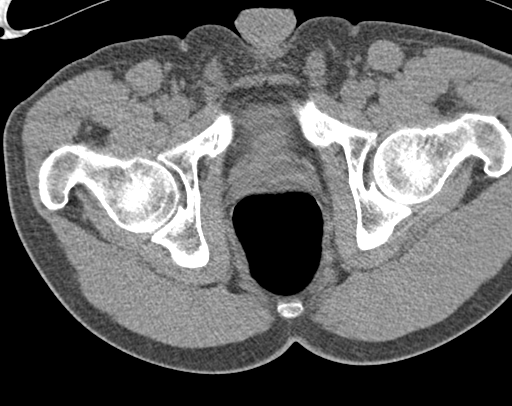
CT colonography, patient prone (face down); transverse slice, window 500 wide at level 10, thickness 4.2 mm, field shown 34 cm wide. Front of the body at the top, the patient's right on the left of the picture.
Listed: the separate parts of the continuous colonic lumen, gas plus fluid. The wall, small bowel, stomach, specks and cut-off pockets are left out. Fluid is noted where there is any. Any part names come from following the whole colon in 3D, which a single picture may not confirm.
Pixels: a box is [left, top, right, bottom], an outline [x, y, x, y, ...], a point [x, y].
The slice lies about 16 cm below the iliac crests. One piece of colon lumen.
1. Rectum, near the midline: [234, 195, 320, 292]; 5.0 cm wide.
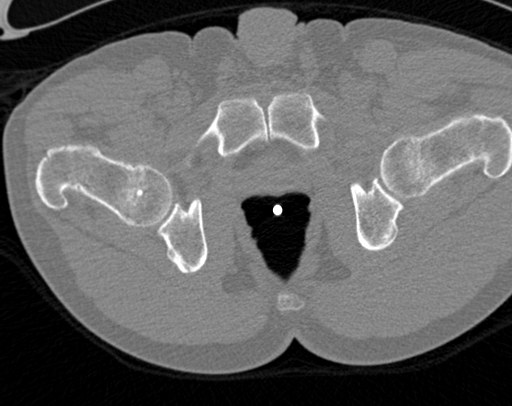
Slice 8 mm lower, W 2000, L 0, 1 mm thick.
Colon lumen: one piece.
1. Rectum, near the midline: outline [289, 194, 301, 194, 308, 198, 306, 209, 309, 215, 303, 228, 303, 245, 296, 265, 284, 277, 268, 265, 258, 247, 257, 237, 252, 236, 253, 227, 248, 223, 242, 203, 254, 197, 278, 198]; 3.4 cm wide; gas-filled; some tagged residue lies along the wall.
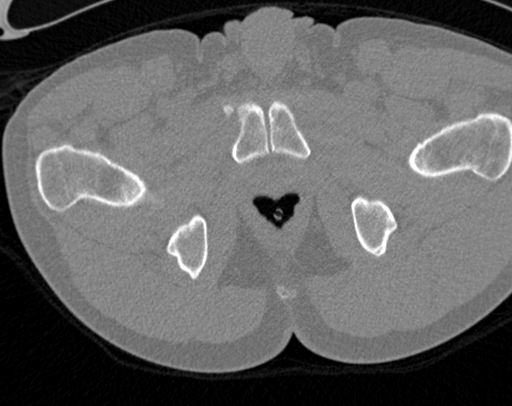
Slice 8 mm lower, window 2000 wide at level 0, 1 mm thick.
The open lumen of the colon shows in one place.
1. Rectum, near the midline: outline [286, 195, 296, 195, 298, 198, 292, 207, 291, 215, 284, 220, 280, 226, 276, 225, 263, 213, 261, 213, 254, 203, 254, 200, 256, 198, 264, 197, 267, 199, 271, 199, 276, 203]; 1.3 cm wide.